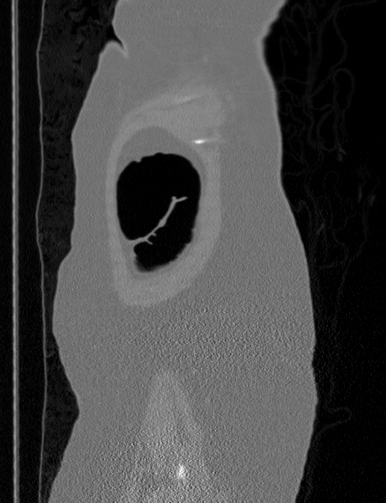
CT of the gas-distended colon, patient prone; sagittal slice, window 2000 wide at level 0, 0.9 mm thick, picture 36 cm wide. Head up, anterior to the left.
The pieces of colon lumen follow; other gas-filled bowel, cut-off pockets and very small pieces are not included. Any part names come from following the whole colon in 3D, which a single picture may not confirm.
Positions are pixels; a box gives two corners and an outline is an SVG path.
The plane lies 16 cm left of the midline. Colon lumen: one piece.
Colonic loop at x1=117 y1=153 x2=199 y2=269: 5.1 cm wide, no fluid.